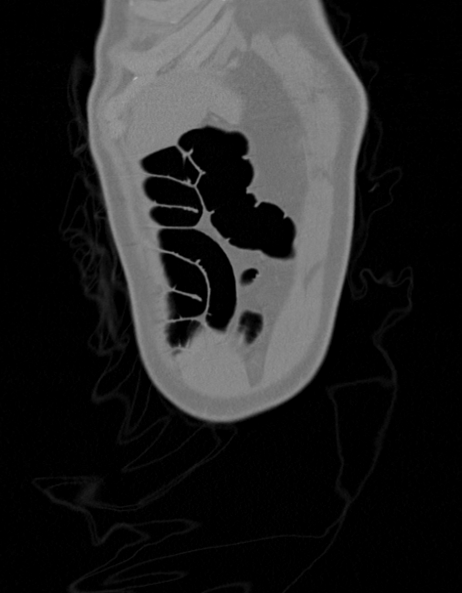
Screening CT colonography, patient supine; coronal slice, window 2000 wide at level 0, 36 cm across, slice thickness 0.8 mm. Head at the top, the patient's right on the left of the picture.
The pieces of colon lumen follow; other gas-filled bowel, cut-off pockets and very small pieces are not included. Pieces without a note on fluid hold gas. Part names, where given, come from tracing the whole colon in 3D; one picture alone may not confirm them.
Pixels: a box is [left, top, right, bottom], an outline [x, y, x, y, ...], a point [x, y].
The open lumen of the colon shows in one place.
1. Transverse colon running into the right colic (hepatic) flexure, near the midline: outline [206, 127, 239, 133, 245, 139, 246, 152, 240, 157, 248, 161, 252, 170, 245, 193, 253, 196, 254, 208, 267, 203, 276, 206, 283, 219, 289, 218, 293, 237, 287, 256, 232, 244, 231, 238, 224, 237, 211, 221, 215, 210, 207, 209, 197, 186, 206, 171, 193, 160, 193, 147, 187, 151, 179, 144, 185, 133]; 3.5 cm wide.